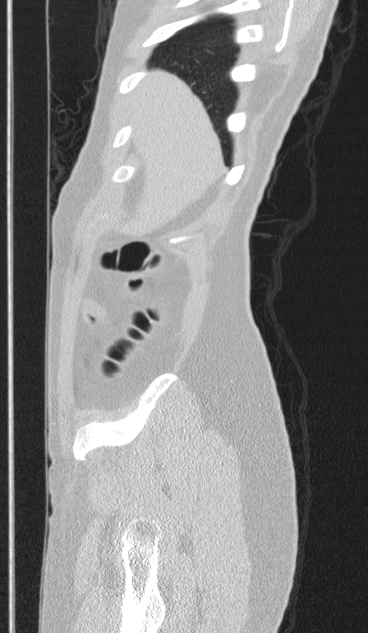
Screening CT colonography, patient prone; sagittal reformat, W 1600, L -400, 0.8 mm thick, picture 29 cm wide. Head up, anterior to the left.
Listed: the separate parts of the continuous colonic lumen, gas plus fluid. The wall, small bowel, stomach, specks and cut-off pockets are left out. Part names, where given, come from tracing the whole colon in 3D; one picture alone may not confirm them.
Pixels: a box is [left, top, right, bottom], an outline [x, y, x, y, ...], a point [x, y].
The plane lies 12 cm right of the midline. The open lumen of the colon shows in 4 places.
Right colic (hepatic) flexure at [103, 251, 116, 267]: 1.1 cm wide, gas-filled, no fluid. Ascending colon near the cecum at [110, 345, 122, 359]: 0.6 cm wide, filled with gas. Right colic (hepatic) flexure at [118, 242, 148, 270]: 1.8 cm wide, no fluid. Ascending colon at [135, 313, 148, 330]: 0.8 cm wide, gas only.